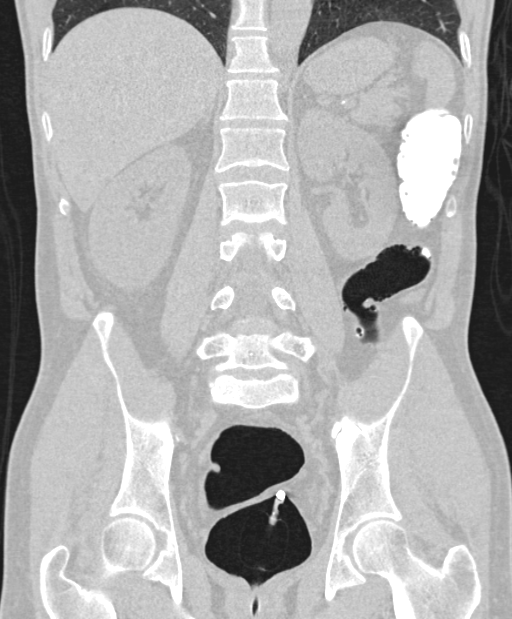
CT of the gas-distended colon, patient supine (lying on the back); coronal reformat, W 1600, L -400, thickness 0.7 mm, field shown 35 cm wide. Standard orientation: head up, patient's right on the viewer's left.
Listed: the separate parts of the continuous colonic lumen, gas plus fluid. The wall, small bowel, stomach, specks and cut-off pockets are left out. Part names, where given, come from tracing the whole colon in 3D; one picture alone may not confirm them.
In pixels: boxes by their left, top, right and bottom edges, outlines as x,y pairs in turn, points as (x, y).
4 separate pieces of colon lumen.
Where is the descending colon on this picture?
On the patient's left, outline (395,245,403,245,408,251,418,247,419,255,423,249,427,249,430,254,426,260,427,272,418,282,381,300,366,297,361,306,375,316,371,323,364,323,354,311,347,306,344,308,347,304,343,299,343,289,349,278,377,261,379,254), 2.8 cm wide, under 5% fluid, contrast-tagged, about 670 HU, fluid at (l=419, t=248, r=430, b=259); on the patient's left, (l=399, t=108, r=460, b=228), 3.9 cm wide, fluid-filled, almost no gas, tagged (840 HU).
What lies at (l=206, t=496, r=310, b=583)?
Rectum, 4.2 cm wide, gas, with bright residue at its wall.
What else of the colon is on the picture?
Upper rectum or lowest sigmoid colon, near the midline, (l=205, t=425, r=303, b=508), 4.3 cm wide, gas only.